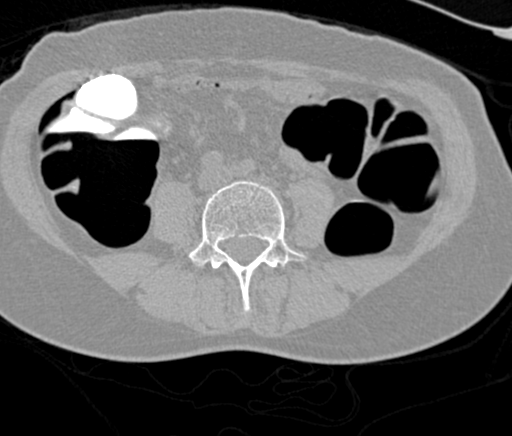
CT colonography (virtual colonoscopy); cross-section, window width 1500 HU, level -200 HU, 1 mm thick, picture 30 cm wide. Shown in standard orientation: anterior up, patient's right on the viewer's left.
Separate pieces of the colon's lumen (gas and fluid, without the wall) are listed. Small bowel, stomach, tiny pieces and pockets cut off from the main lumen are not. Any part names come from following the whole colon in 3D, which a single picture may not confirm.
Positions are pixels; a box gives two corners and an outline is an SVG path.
Patient prone: fluid settles along the front wall.
The slice lies about 1 cm above the top of the iliac crests. 6 separate pieces of colon lumen.
Stretch from the ascending colon to the cecum, on the patient's right, at outline M104 73L117 74L132 85L138 98L137 114L128 121L112 119L82 106L85 115L114 127L111 132L88 134L111 142L113 137L138 128L152 133L158 146L155 177L142 203L149 209L146 230L138 239L122 246L100 242L57 204V195L79 193L78 176L50 188L42 174L44 158L73 148L68 138L44 149L43 142L51 127L76 108L80 86Z: 4.2 cm wide, about 30% fluid, contrast-tagged, about 1050 HU, up to 36 mm deep, fluid at x1=50 y1=73 x2=138 y2=134 and x1=112 y1=128 x2=156 y2=141. Transverse colon, on the patient's left, at x1=282 y1=99 x2=366 y2=177: 3.0 cm wide, filled with gas. Descending colon, on the patient's left, at x1=325 y1=203 x2=392 y2=255: 3.0 cm wide, gas only. Transverse colon, on the patient's left, at x1=358 y1=144 x2=438 y2=211: 3.2 cm wide, filled with gas. Transverse colon, on the patient's left, at outline M382 99H385L392 107V111L389 116L382 122L377 134L373 135L372 126L375 114V106L376 103Z: 1.0 cm wide, filled with gas. Transverse colon, on the patient's left, at outline M403 112H412L419 116L425 124L426 131L424 133L402 136L388 141H383L390 124L396 119L397 115Z: 1.4 cm wide, filled with gas.